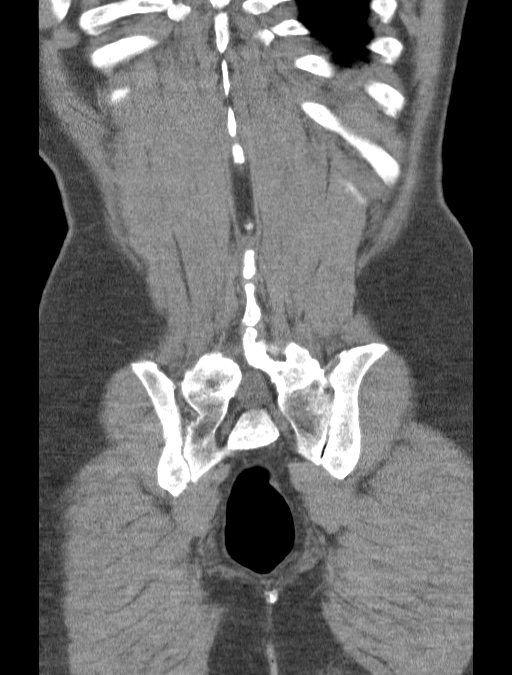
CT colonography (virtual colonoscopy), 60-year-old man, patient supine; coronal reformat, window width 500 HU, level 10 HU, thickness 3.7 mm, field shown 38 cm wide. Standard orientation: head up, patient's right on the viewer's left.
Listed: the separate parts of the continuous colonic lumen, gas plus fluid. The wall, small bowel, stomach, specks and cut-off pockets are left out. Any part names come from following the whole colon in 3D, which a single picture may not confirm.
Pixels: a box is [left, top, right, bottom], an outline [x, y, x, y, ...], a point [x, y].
One piece of colon lumen.
1. Rectum near the sigmoid colon, near the midline: [227, 472, 292, 571]; 4.8 cm wide; gas only.